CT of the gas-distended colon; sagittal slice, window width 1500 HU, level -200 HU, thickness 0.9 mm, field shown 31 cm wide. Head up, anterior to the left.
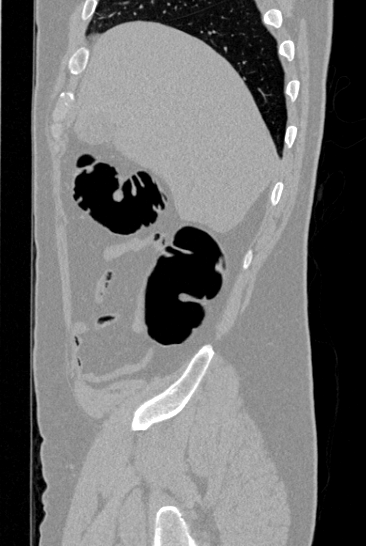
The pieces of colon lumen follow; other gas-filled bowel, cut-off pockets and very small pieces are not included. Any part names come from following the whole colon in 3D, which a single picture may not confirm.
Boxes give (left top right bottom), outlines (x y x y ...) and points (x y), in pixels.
The fluid lies against the front wall of the bowel, so the patient is prone (face down).
The plane lies 11 cm right of the midline. The open lumen of the colon shows in 3 places.
Transverse colon running into the hepatic flexure at outline (100 163 113 167 116 173 113 177 117 179 117 188 111 194 115 202 123 199 122 188 128 179 130 194 135 196 137 187 132 177 143 188 145 184 138 173 148 175 156 185 163 204 163 208 159 203 151 205 156 213 152 223 142 223 129 233 114 232 95 219 89 207 84 210 79 205 83 197 74 197 75 180 84 170 89 174): 2.8 cm wide, gas only. Transverse colon near the hepatic flexure at (77 155 93 166): 0.8 cm wide, filled with gas. Cecum near the ascending colon at outline (186 226 205 232 216 243 221 255 213 268 220 274 221 282 211 298 205 294 198 298 186 292 177 295 183 303 199 304 203 316 181 342 164 344 152 337 147 327 134 331 131 324 136 315 135 299 158 259 174 256 167 247 186 255 194 253 174 244 177 232): 3.9 cm wide, 10% of it is fluid, untagged (20 HU), up to 14 mm deep, fluid at (131 283 147 332).